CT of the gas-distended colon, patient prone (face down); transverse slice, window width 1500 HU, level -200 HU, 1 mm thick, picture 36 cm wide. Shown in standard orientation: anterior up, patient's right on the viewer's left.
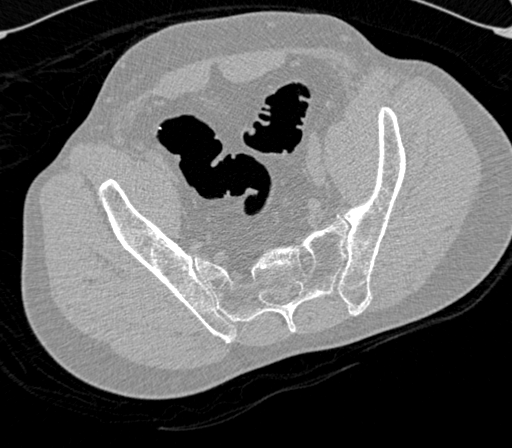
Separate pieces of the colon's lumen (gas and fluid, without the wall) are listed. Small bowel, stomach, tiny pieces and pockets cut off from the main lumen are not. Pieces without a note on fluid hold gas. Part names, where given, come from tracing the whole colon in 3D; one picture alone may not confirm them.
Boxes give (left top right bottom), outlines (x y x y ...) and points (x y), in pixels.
Height: about 9 cm below the iliac crests. Colon lumen: 2 pieces.
1. Colonic loop, on the patient's right: outline (181 116 192 116 205 124 221 144 220 151 209 162 212 168 228 155 234 160 239 154 263 166 269 185 258 210 249 214 245 208 246 199 258 194 256 188 248 186 238 195 226 189 221 197 204 197 187 181 179 165 181 155 171 152 158 136 165 121); 2.8 cm wide.
2. Colonic loop, near the midline: outline (290 84 300 84 306 88 309 95 297 95 300 102 307 104 304 116 299 117 301 124 295 125 295 128 301 131 299 141 289 152 285 148 280 152 262 151 248 145 244 134 253 136 256 133 255 122 264 127 271 123 269 119 265 120 259 116 262 114 269 117 272 114 268 110 271 106 266 103 266 99); 2.2 cm wide.